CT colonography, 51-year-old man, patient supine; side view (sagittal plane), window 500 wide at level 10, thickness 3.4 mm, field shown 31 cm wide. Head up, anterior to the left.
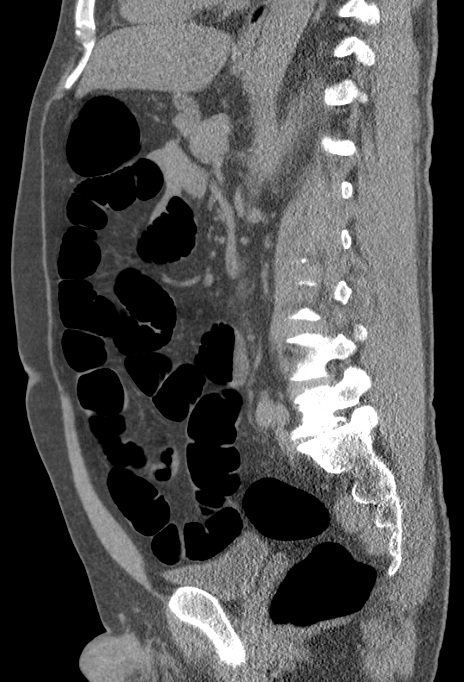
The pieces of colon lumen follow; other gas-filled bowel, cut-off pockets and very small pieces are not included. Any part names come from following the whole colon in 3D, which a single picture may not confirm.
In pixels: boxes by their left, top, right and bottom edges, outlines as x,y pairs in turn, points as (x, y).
The plane lies 3 cm left of the midline. The open lumen of the colon shows in 5 places.
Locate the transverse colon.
(l=68, t=115, r=138, b=175), 3.6 cm wide, gas-filled, no fluid; (l=88, t=99, r=123, b=110), 0.8 cm wide, filled with gas.
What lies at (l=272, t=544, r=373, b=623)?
Rectum, 4.3 cm wide, gas only.
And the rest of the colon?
Sigmoid colon, (l=188, t=394, r=237, b=505), 2.8 cm wide, gas only.
Rectosigmoid region, (l=245, t=480, r=326, b=538), 3.4 cm wide, gas-filled, no fluid.